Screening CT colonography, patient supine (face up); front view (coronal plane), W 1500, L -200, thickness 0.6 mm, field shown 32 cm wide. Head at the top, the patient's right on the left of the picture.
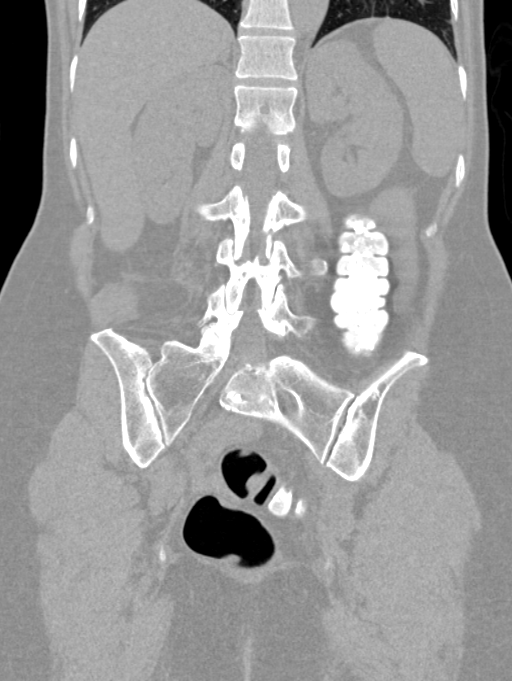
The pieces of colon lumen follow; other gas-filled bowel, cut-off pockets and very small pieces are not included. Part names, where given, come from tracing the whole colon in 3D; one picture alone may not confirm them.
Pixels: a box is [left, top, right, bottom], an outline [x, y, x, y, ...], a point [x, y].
Colon lumen: 5 pieces.
1. Colon, near the midline: outline [208, 496, 215, 498, 221, 507, 241, 511, 258, 521, 273, 547, 265, 561, 250, 566, 245, 565, 242, 556, 236, 553, 215, 557, 191, 548, 184, 537, 185, 523, 196, 503]; 3.1 cm wide; no fluid.
2. Colon, near the midline: outline [238, 450, 236, 454, 239, 458, 255, 454, 258, 455, 265, 464, 263, 470, 256, 470, 247, 477, 244, 483, 246, 495, 243, 497, 237, 495, 229, 487, 222, 469, 222, 463, 226, 455]; 1.6 cm wide; gas only.
3. Colon, near the midline: [255, 477, 274, 504]; 0.5 cm wide; gas-filled, no fluid.
4. Colon, near the midline: [269, 490, 290, 515]; 1.1 cm wide; fluid-filled, almost no gas, tagged bright, near 680 HU.
5. Colon, on the patient's left: [331, 215, 388, 353]; 2.9 cm wide; fluid-filled, almost no gas, contrast-tagged, about 770 HU.